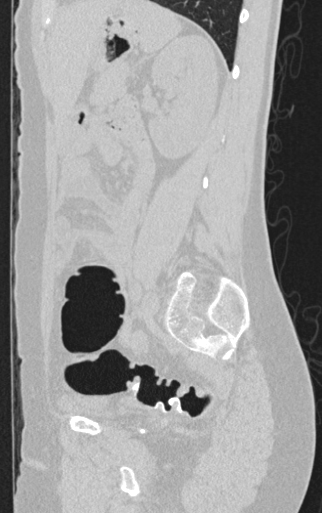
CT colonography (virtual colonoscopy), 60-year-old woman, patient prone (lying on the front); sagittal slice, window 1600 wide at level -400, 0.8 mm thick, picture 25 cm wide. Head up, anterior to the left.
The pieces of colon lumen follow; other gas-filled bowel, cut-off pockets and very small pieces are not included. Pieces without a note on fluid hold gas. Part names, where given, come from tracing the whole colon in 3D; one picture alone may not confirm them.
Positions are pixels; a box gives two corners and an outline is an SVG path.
The plane lies 4 cm left of the midline. Colon lumen: 3 pieces.
1. Transverse colon: x1=62 y1=266 x2=124 y2=351; 4.4 cm wide.
2. Sigmoid colon: outline M107 350H115L127 359L129 369L136 366L151 368L157 377V386L163 380L166 387L173 380L178 382L175 394L166 400L169 409L165 408L162 400L158 399L153 406L138 398L142 379L137 374L125 382V389L110 393H83L69 385L65 377L69 366L95 361Z; 3.0 cm wide; gas, with bright residue at its wall.
3. Sigmoid colon: outline M190 387L193 388L194 394L198 398H208L202 410L194 416H192L188 411L182 409L180 399V397H182L190 391Z; 1.4 cm wide; gas, with bright residue at its wall.